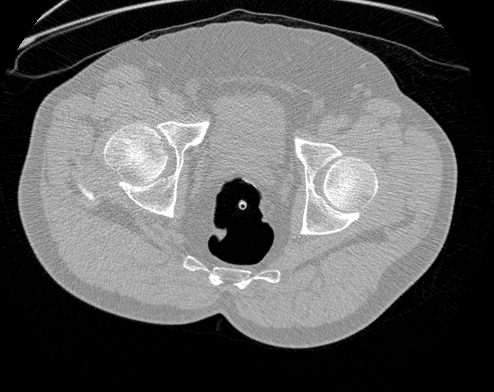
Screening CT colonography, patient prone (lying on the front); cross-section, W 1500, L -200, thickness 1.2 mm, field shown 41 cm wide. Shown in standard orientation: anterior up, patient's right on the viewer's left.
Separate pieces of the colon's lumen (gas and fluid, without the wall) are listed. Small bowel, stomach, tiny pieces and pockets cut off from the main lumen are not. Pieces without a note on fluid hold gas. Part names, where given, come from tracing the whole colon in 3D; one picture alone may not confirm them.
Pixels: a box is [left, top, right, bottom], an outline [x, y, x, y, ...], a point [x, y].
Height: about 14 cm below the top of the iliac crests. The open lumen of the colon shows in one place.
Rectum, near the midline, at [209, 179, 273, 264]: 3.7 cm wide.